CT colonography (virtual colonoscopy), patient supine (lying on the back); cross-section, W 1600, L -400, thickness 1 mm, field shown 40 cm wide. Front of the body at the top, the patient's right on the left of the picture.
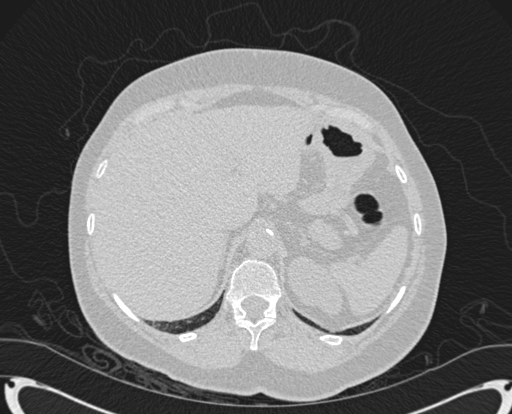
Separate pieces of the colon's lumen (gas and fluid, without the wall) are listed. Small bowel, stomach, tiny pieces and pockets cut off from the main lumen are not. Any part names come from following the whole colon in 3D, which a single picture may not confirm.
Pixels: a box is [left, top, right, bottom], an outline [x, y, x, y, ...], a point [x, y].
The slice lies about 15 cm above the top of the iliac crests. The open lumen of the colon shows in one place.
1. Left colic (splenic) flexure, on the patient's left: [355, 195, 381, 222]; 1.4 cm wide; no fluid.
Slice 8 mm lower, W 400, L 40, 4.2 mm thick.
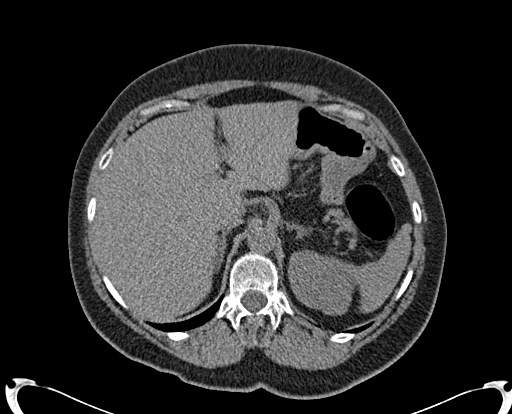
Colon lumen: one piece.
1. Left colic (splenic) flexure, on the patient's left: [347, 186, 392, 237]; 2.7 cm wide; no fluid.
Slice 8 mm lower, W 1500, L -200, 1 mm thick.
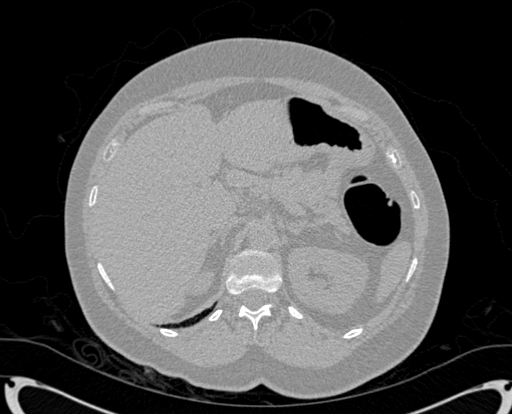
The open lumen of the colon shows in one place.
1. Left colic (splenic) flexure, on the patient's left: [344, 184, 399, 244]; 3.1 cm wide; gas-filled, no fluid.